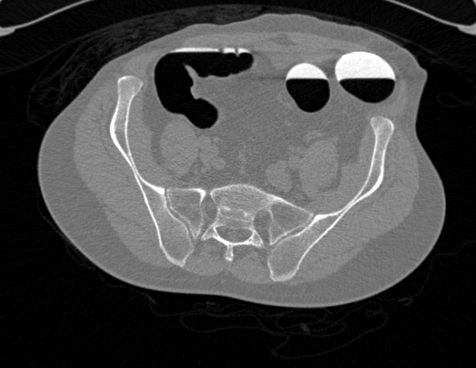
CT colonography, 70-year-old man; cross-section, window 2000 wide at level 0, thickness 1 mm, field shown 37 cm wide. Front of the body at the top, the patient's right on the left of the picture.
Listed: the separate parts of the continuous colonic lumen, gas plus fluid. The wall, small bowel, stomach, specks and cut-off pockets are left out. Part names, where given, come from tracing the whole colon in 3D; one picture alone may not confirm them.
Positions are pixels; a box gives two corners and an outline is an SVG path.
Patient prone (lying on the front): fluid settles along the front wall.
Level: about 5 cm below the top of the iliac crests. The open lumen of the colon shows in 3 places.
1. Colonic loop, on the patient's right: outline M180 48H241L248 50L251 56L248 67L227 75L202 76L191 65L183 64L192 82L189 87L192 97L207 102L216 111V118L208 127L197 126L183 113L167 109L159 97L156 66L163 57Z; 2.7 cm wide; 10% of it is fluid, tagged (700 HU), up to 5 mm deep, fluid at x1=172 y1=48 x2=248 y2=54.
2. Colonic loop, on the patient's left: x1=287 y1=63 x2=328 y2=111; 3.1 cm wide; 35% of it is fluid, tagged (930 HU), up to 14 mm deep, fluid at x1=287 y1=63 x2=327 y2=80.
3. Colonic loop, on the patient's left: x1=338 y1=51 x2=394 y2=101; 3.6 cm wide; 60% of it is fluid, contrast-tagged, about 970 HU, up to 23 mm deep, fluid at x1=338 y1=51 x2=394 y2=80.